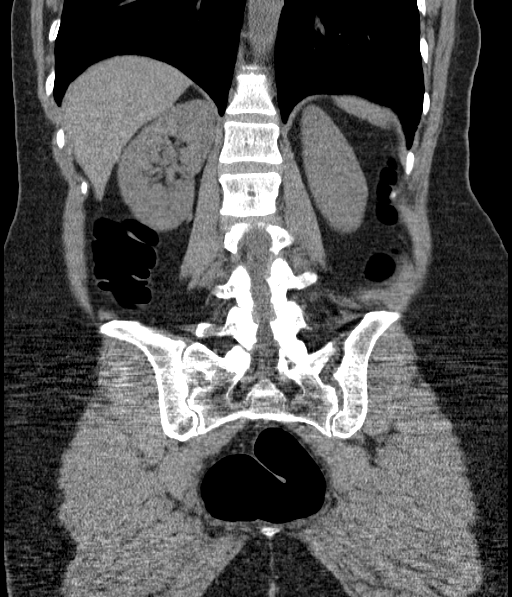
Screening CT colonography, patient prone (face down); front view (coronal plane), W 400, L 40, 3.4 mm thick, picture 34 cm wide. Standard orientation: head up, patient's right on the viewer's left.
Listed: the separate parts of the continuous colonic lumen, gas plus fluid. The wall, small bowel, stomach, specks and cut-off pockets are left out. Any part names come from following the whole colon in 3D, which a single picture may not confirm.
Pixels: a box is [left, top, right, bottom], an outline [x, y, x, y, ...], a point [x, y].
5 separate pieces of colon lumen.
| Part | Side | Place | Width | Content |
| --- | --- | --- | --- | --- |
| ascending colon near the right colic (hepatic) flexure | on the patient's right | outline [100, 224, 117, 226, 130, 240, 152, 250, 153, 264, 144, 267, 147, 271, 145, 277, 131, 271, 126, 273, 134, 282, 144, 282, 139, 286, 148, 292, 146, 302, 121, 298, 112, 286, 102, 285, 110, 285, 112, 282, 108, 277, 99, 276, 95, 243, 99, 240, 97, 234] | 2.7 cm | no fluid |
| ascending colon near the right colic (hepatic) flexure | on the patient's right | [126, 222, 154, 241] | 0.6 cm | gas only |
| rectum near the sigmoid colon | across the midline | [202, 430, 323, 521] | 4.2 cm | filled with gas |
| descending colon | on the patient's left | [370, 259, 388, 274] | 0.9 cm | gas-filled, no fluid |
| descending colon near the left colic (splenic) flexure | on the patient's left | [380, 207, 393, 220] | 0.7 cm | filled with gas |